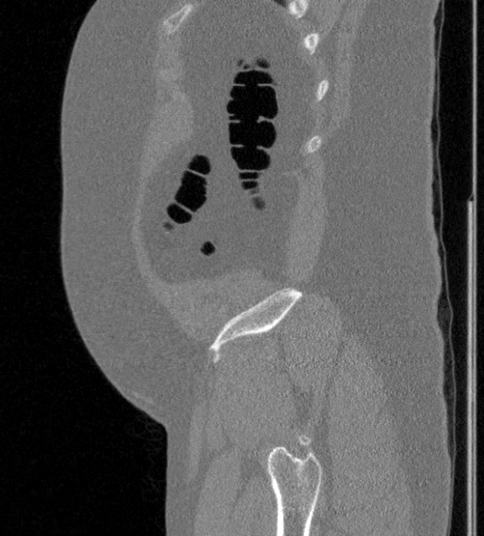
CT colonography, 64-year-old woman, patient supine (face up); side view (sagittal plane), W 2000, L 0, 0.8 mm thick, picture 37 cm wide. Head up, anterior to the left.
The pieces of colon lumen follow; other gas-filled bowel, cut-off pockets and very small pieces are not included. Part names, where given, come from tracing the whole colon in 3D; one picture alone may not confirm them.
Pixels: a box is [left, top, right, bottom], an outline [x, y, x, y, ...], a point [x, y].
The plane lies 12 cm left of the midline. Colon lumen: 4 pieces.
| Part | Place | Width | Content |
| --- | --- | --- | --- |
| colonic loop | [168, 205, 190, 222] | 1.1 cm | no fluid |
| colonic loop | [176, 172, 205, 210] | 1.8 cm | gas-filled, no fluid |
| colonic loop | [190, 157, 209, 173] | 1.1 cm | filled with gas |
| colonic loop | [227, 70, 276, 169] | 2.5 cm | no fluid |